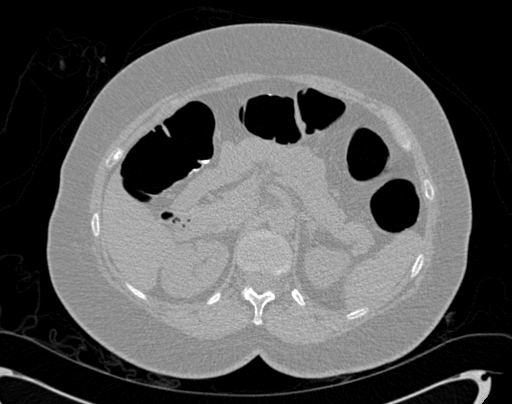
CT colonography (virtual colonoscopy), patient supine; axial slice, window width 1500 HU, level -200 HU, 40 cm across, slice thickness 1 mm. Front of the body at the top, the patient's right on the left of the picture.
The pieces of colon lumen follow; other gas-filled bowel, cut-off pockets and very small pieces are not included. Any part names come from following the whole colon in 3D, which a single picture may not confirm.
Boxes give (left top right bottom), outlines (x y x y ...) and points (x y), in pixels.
Height: about 14 cm above the top of the iliac crests. The open lumen of the colon shows in 5 places.
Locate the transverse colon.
Near the midline, (245 95 300 143), 3.2 cm wide, filled with gas; on the patient's left, outline (308 89 337 99 344 105 343 111 334 120 321 129 314 128 310 133 306 132 307 124 302 119 298 103 298 93 301 91 300 93 304 95), 2.6 cm wide, gas-filled, no fluid; on the patient's left, (347 128 388 180), 3.1 cm wide, no fluid.
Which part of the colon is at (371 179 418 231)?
Descending colon near the left colic (splenic) flexure, 3.6 cm wide, filled with gas.
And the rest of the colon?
Right colic (hepatic) flexure running into the ascending colon, on the patient's right, outline (195 101 212 113 211 156 198 158 198 167 157 193 140 190 148 199 133 196 125 188 121 174 127 154 140 139 155 132 158 125 170 138 164 121), 4.2 cm wide, gas, with bright residue at its wall.